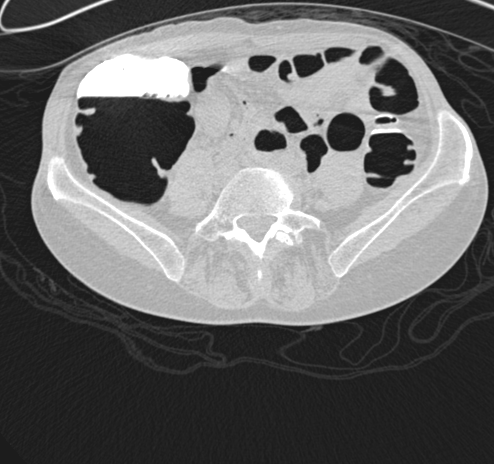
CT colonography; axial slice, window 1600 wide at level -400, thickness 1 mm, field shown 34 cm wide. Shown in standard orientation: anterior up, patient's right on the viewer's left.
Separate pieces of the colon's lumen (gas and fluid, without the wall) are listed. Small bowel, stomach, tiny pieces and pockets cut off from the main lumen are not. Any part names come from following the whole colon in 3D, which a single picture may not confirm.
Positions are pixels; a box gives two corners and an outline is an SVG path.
Position: prone (lying on the front), as the fluid layers on the anterior side.
Height: about 3 cm below the top of the iliac crests. Colon lumen: 2 pieces.
1. Stretch from the ascending colon to the cecum, on the patient's right: x1=76 y1=56 x2=194 y2=203; 5.3 cm wide; fluid fills about 30%, tagged (1190 HU), up to 31 mm deep, fluid at x1=78 y1=56 x2=186 y2=100.
2. Junction of the sigmoid and descending colon, on the patient's left: x1=364 y1=129 x2=415 y2=186; 2.4 cm wide; gas, with bright residue at its wall.